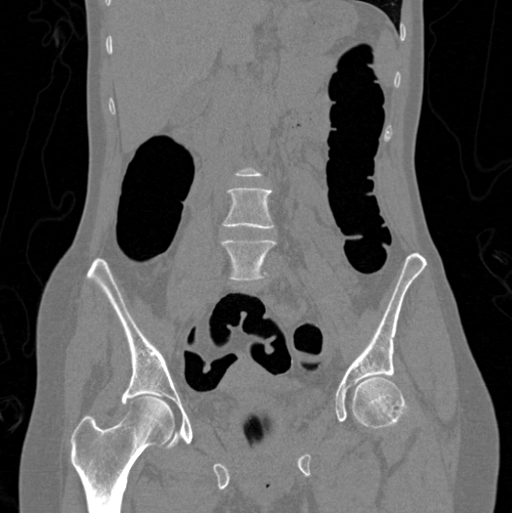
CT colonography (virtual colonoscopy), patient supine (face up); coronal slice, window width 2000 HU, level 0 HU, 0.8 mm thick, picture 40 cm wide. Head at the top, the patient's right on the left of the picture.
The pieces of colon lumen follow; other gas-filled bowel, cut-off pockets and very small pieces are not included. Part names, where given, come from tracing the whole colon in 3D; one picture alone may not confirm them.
Boxes give (left top right bottom), outlines (x y x y ...) and points (x y), in pixels.
Colon lumen: 5 pieces.
1. Right colic (hepatic) flexure running into the ascending colon, on the patient's right: (117 136 193 260); 5.0 cm wide; gas only.
2. Sigmoid colon, across the midline: outline (229 294 255 297 261 302 264 307 261 317 271 320 282 334 290 357 289 367 284 372 273 374 252 356 254 344 263 345 264 352 271 354 275 350 271 343 277 335 264 337 244 331 243 323 248 314 245 310 239 312 237 325 225 325 229 331 226 340 219 344 214 341 210 319 216 305); 1.9 cm wide; no fluid.
3. Rectum, near the midline: (246 419 261 437); 0.9 cm wide; gas only.
4. Sigmoid colon, on the patient's left: (294 324 321 353); 2.0 cm wide; gas-filled, no fluid.
5. Descending colon near the sigmoid colon, on the patient's left: (326 45 390 272); 3.9 cm wide; gas only.